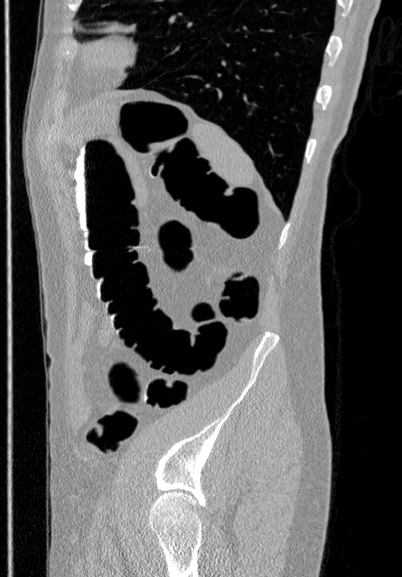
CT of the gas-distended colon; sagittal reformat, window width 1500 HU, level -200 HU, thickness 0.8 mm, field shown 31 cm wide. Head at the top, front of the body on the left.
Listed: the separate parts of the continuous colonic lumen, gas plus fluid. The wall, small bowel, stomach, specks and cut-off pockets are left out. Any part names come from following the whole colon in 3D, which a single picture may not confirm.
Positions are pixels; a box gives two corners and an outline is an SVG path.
The fluid lies against the anterior wall of the bowel, so the patient is prone (lying on the front).
The plane lies 10 cm left of the midline. The open lumen of the colon shows in 9 places.
Transverse colon at outline M94 140L109 143L129 178V203L137 214V224L129 228L139 235L126 251L136 252L133 264L145 266V286L156 301L152 311L169 318L171 330L187 331L192 347L201 326L219 322L226 330L208 368L192 373H169L164 364L154 368L135 350L136 342L125 343L123 328L115 327L118 314L109 312L113 300L101 297L105 277L91 276L85 262L77 208V158Z: 4.3 cm wide, about 10% fluid, tagged (870 HU), fluid at outline M84 145H86V159L84 163L87 168L85 172V177L87 179V193L85 194L87 206L86 225L89 229L88 246L95 252L92 257L93 261L91 265L93 270H90L91 265L85 262V255L88 251L84 247V231L81 228L80 212L77 208V181L74 177V172L77 168V158Z. Sigmoid colon at outline M118 411L126 413L134 418L136 420L135 426L129 436L116 442L114 450L106 448L104 451L96 444L89 441L87 437L93 429L96 437L100 438L103 435L104 425L99 422V420L107 415H113Z: 2.1 cm wide, gas only. Sigmoid colon at x1=109 y1=364 x2=138 y2=401: 1.9 cm wide, gas only. Left colic (splenic) flexure at x1=120 y1=101 x2=186 y2=152: 3.2 cm wide, filled with gas. Sigmoid-descending junction at x1=147 y1=379 x2=186 y2=407: 1.5 cm wide, gas-filled, no fluid. Descending colon near the left colic (splenic) flexure at outline M183 138L193 143L197 159L207 161L209 169L205 173L212 172L225 182L227 187L222 193L225 197L233 195L237 188L254 192L258 222L248 236L234 237L218 222L202 219L186 209L179 198L174 199L161 175L163 162L155 175L152 172L160 153H171Z: 3.3 cm wide, gas only. Transverse colon at x1=159 y1=220 x2=192 y2=270: 2.4 cm wide, gas only. Transverse colon at x1=192 y1=303 x2=213 y2=321: 1.3 cm wide, gas-filled, no fluid. Descending colon at x1=219 y1=277 x2=258 y2=319: 2.2 cm wide, gas-filled, no fluid.